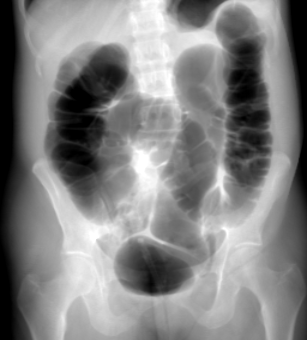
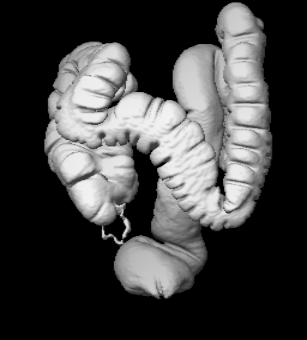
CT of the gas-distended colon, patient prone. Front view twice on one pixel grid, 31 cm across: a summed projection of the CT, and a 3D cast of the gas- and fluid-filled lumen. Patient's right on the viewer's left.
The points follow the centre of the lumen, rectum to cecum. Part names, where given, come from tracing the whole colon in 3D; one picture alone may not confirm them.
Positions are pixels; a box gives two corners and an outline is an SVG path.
Rectum: (x=148, y=289), (x=146, y=264), (x=181, y=254), (x=185, y=238).
Upper rectum or lowest sigmoid colon: (x=185, y=238), (x=179, y=210), (x=191, y=178).
Sigmoid colon: (x=191, y=178), (x=200, y=140), (x=202, y=102), (x=193, y=68), (x=219, y=66), (x=242, y=90), (x=257, y=117), (x=249, y=137).
Sigmoid-descending junction: (x=249, y=137), (x=236, y=170), (x=259, y=168), (x=264, y=152).
Descending colon: (x=264, y=152), (x=240, y=158), (x=221, y=136), (x=238, y=102), (x=249, y=66), (x=234, y=32).
Left colic (splenic) flexure: (x=234, y=32), (x=239, y=21), (x=245, y=56).
Transverse colon: (x=245, y=56), (x=250, y=92), (x=250, y=131), (x=248, y=168), (x=239, y=207), (x=205, y=204), (x=188, y=171), (x=171, y=136), (x=136, y=119), (x=98, y=128), (x=79, y=104), (x=107, y=79), (x=111, y=72).
Right colic (hepatic) flexure: (x=111, y=72), (x=99, y=68), (x=82, y=87).
Ascending colon: (x=82, y=87), (x=81, y=127), (x=78, y=158).
Cecum-ascending junction: (x=78, y=158), (x=96, y=166).
Cecum: (x=96, y=166), (x=102, y=198), (x=98, y=203).
The colon measures 154 cm along its middle. Gas 2,010 mL, fluid under 10 mL. The lumen is widest in the rectum (4.3 cm). The splenic flexure is 13 cm and the hepatic flexure 8 cm above the top of the iliac crests. The transverse colon dips 6 cm below the top of the iliac crests. A sigmoid loop reaches 9 cm above the top of the iliac crests.